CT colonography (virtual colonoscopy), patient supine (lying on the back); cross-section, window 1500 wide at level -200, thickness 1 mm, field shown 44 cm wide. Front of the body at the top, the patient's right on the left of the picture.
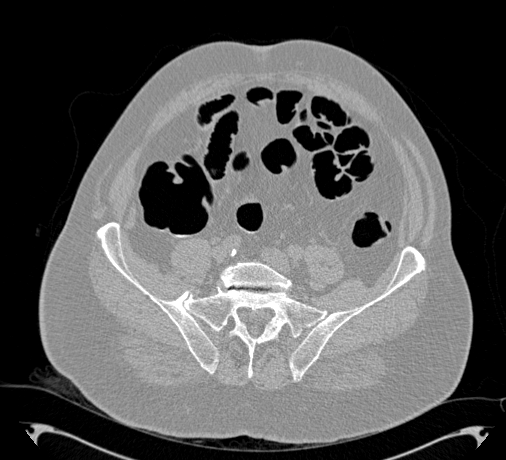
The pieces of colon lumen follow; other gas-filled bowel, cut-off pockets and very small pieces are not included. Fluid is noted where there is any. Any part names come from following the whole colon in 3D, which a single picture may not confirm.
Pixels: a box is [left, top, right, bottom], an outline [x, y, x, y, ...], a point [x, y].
Height: about 5 cm below the iliac crests. Colon lumen: 5 pieces.
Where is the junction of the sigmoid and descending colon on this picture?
On the patient's left, outline [365, 213, 374, 213, 377, 216, 376, 218, 380, 229, 385, 235, 380, 236, 369, 245, 359, 246, 353, 241, 352, 234, 356, 222, 367, 217], 2.1 cm wide.
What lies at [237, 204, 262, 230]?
Sigmoid colon, 2.0 cm wide.
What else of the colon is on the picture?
Upper cecum or lowest ascending colon, on the patient's right, [139, 155, 212, 233], 3.9 cm wide, gas-filled; some tagged residue lies along the wall.
Cecum, near the midline, [233, 153, 247, 169], 1.0 cm wide.
Sigmoid colon, near the midline, [261, 139, 295, 173], 2.1 cm wide.